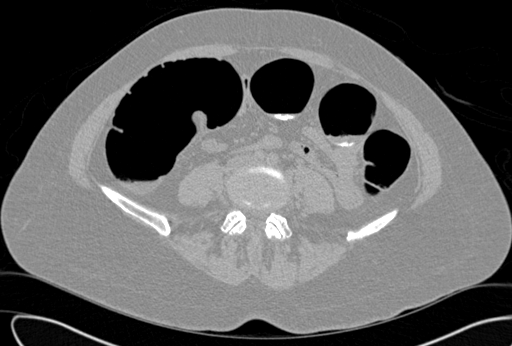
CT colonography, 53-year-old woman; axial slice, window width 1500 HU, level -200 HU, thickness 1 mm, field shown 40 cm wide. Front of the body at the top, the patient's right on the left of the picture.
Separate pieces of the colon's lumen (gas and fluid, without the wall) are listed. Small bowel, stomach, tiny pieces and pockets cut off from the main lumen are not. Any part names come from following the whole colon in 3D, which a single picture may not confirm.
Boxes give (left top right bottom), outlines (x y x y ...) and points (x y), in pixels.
Position: supine (lying on the back), as the fluid layers on the posterior side.
The slice lies about 1 cm below the iliac crests. 4 separate pieces of colon lumen.
Stretch from the ascending colon to the cecum, on the patient's right, at outline (194 58 227 62 241 84 240 104 229 120 213 128 207 126 206 113 194 110 190 119 195 132 176 154 171 168 154 178 149 190 134 193 114 174 107 157 110 130 124 131 113 124 116 109 126 94 132 93 134 84 153 68): 5.4 cm wide, under 5% fluid, untagged (10 HU), up to 12 mm deep, fluid at (121 179 154 194). Transverse colon, near the midline, at (250 59 313 112): 4.2 cm wide, gas-filled; some tagged residue lies along the wall. Transverse colon, on the patient's left, at (319 84 375 145): 4.0 cm wide, 10% of it is fluid, up to 9 mm deep, fluid at (328 134 357 145). Descending colon near the sigmoid colon, on the patient's left, at (364 130 409 186): 3.0 cm wide, filled with gas.